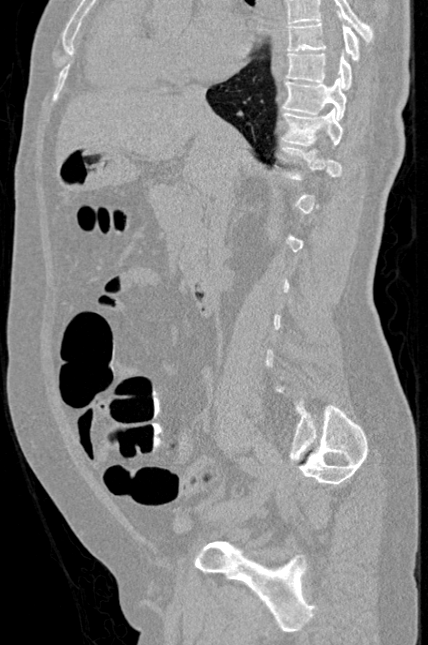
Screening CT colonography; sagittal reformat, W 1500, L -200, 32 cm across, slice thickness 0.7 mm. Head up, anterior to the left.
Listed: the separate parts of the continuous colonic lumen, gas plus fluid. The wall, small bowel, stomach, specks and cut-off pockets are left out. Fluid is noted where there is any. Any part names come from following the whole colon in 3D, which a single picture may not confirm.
In pixels: boxes by their left, top, right and bottom edges, outlines as x,y pairs in turn, points as (x, y).
Position: supine (lying on the back), as the fluid layers on the posterior side.
The plane lies 2 cm right of the midline. Colon lumen: 7 pieces.
| Part | Place | Width | Content |
| --- | --- | --- | --- |
| transverse colon | (l=60, t=312, r=112, b=407) | 3.7 cm | gas |
| transverse colon | (l=78, t=207, r=94, b=229) | 1.3 cm | gas |
| transverse colon | (l=98, t=208, r=108, b=231) | 0.9 cm | gas |
| sigmoid colon | (l=104, t=466, r=177, b=504) | 2.8 cm | gas |
| cecum | (l=110, t=377, r=158, b=422) | 2.0 cm | about 5% fluid, contrast-tagged, about 720 HU, up to 5 mm deep, fluid at (l=152, t=398, r=158, b=417) |
| transverse colon | (l=114, t=211, r=125, b=229) | 0.7 cm | gas |
| cecum | outline (153,423,157,424,160,430,156,434,158,439,156,446,152,447,149,451,142,452,141,448,136,443,134,445,135,453,133,455,123,455,120,451,120,442,116,437,116,434,118,432,125,432,129,429,139,428,140,426,151,425) | 1.6 cm | 15% of it is fluid, contrast-tagged, about 650 HU, up to 7 mm deep, fluid at (l=152, t=423, r=160, b=447) |